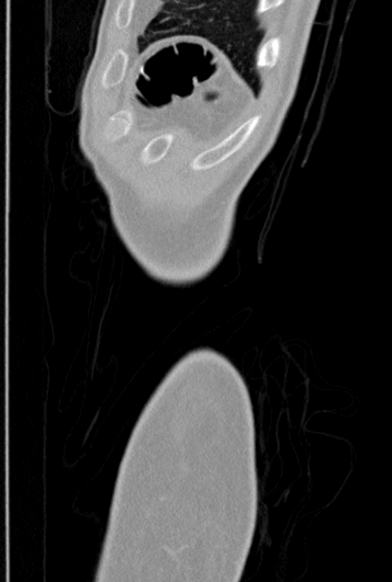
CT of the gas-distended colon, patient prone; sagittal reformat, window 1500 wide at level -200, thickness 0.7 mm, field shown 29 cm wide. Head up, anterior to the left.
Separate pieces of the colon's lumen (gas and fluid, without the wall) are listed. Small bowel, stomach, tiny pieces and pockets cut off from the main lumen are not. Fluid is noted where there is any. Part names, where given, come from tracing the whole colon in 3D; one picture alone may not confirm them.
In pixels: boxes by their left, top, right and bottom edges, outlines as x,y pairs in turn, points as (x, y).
The plane lies 16 cm left of the midline. The open lumen of the colon shows in one place.
Splenic flexure at outline (181,43,199,45,205,57,208,52,211,55,209,64,214,65,213,71,203,80,194,75,191,78,190,93,180,95,173,92,169,101,159,105,143,103,138,96,147,100,138,88,137,81,141,75,147,81,151,79,145,72,146,62,160,50,170,46,178,55,177,44): 2.9 cm wide.